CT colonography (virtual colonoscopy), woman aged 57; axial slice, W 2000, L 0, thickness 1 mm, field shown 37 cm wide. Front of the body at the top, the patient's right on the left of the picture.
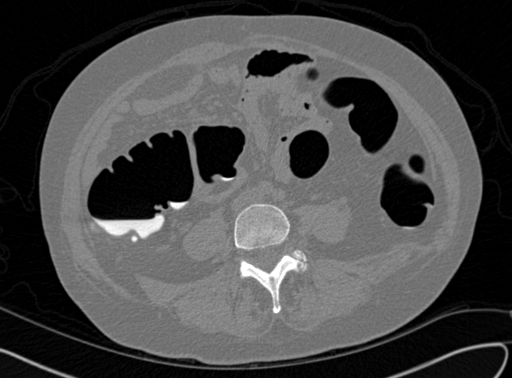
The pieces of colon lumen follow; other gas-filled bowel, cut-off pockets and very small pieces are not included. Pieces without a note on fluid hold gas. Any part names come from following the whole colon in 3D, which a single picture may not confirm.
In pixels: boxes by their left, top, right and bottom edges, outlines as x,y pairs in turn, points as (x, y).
The fluid lies against the back wall of the bowel, so the patient is supine (lying on the back).
The slice lies at the top of the iliac crests. Colon lumen: 6 pieces.
1. Ascending colon near the cecum, on the patient's right: outline (174,131,185,138,192,174,186,203,179,208,174,208,169,199,167,207,155,203,153,208,159,211,161,224,144,238,135,240,133,230,114,235,100,227,88,207,95,179,104,169,113,173,113,162,120,156,132,162,129,151,138,144,144,142,151,149,153,136,165,133,172,138); 4.4 cm wide; 15% of it is fluid, contrast-tagged, about 830 HU, up to 21 mm deep, fluid at (l=169, t=200, r=186, b=208) and (l=93, t=212, r=161, b=240).
2. Cecum, on the patient's right: (l=194, t=126, r=244, b=182); 3.0 cm wide; gas-filled; some tagged residue lies along the wall.
3. Sigmoid colon, on the patient's left: (l=290, t=131, r=327, b=177); 2.7 cm wide.
4. Sigmoid colon, on the patient's left: outline (341,78,374,82,387,95,396,111,391,134,374,151,364,147,361,136,350,124,349,114,354,104,350,102,335,106,326,98,331,84); 3.2 cm wide.
5. Descending colon near the sigmoid colon, on the patient's left: (l=381, t=166, r=433, b=225); 2.9 cm wide.
6. Descending colon, on the patient's left: (l=410, t=156, r=422, b=172); 0.9 cm wide.